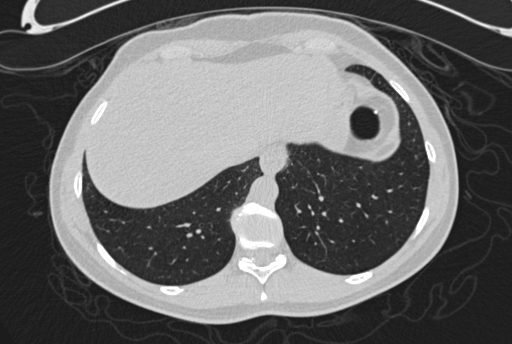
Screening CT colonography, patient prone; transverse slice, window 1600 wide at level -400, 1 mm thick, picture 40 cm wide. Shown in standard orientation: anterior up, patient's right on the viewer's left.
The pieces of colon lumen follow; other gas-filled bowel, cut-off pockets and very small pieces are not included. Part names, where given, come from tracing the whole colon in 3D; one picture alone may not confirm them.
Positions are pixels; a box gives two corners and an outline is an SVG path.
Level: about 21 cm above the top of the iliac crests. The open lumen of the colon shows in one place.
1. Splenic flexure, on the patient's left: x1=351 y1=107 x2=378 y2=138; 2.1 cm wide; no fluid.
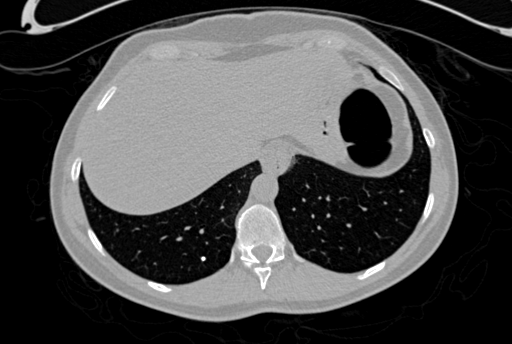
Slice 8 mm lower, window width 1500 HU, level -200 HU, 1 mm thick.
Colon lumen: one piece.
1. Splenic flexure, on the patient's left: x1=339 y1=89 x2=391 y2=166; 3.7 cm wide; filled with gas.
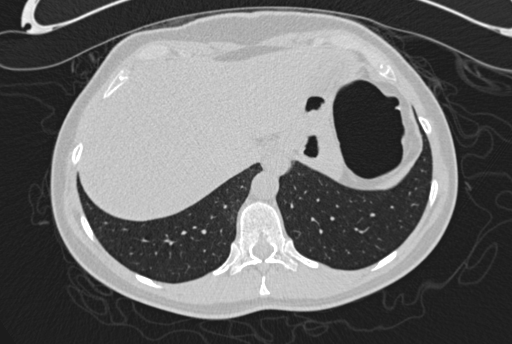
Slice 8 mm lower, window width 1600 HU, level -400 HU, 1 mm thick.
The open lumen of the colon shows in one place.
1. Splenic flexure, on the patient's left: x1=333 y1=81 x2=403 y2=177; 5.0 cm wide; gas only.